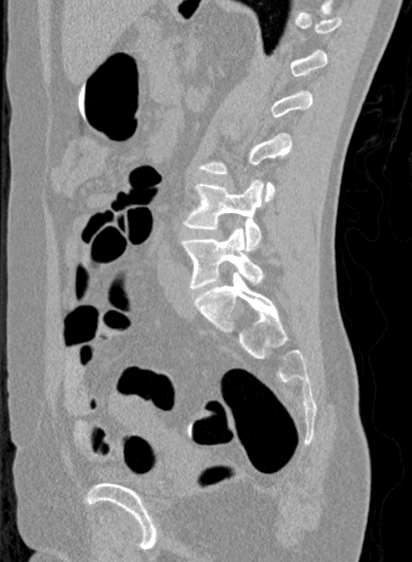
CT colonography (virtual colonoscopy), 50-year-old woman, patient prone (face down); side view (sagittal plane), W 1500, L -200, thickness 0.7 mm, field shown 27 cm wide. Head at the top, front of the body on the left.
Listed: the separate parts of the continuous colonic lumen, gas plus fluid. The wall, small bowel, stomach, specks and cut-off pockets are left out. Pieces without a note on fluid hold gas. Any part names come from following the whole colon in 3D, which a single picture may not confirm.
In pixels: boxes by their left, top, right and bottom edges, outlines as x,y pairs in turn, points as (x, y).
The plane lies 1 cm left of the midline. The open lumen of the colon shows in 5 places.
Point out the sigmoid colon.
Outline (129,367,137,367,140,370,147,370,156,375,165,376,170,382,173,392,171,408,160,408,151,398,144,398,137,393,119,391,119,380,123,372), 1.7 cm wide; outline (210,401,217,401,223,409,226,428,232,434,229,441,207,444,198,443,194,439,193,429,195,422,205,420,206,418,217,414,214,410,206,408), 1.8 cm wide.
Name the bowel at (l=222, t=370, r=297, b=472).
Upper rectum or lowest sigmoid colon, 3.6 cm wide.
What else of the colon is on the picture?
Transverse colon, (l=79, t=54, r=137, b=140), 3.6 cm wide, fluid fills about 5%, tagged (710 HU), up to 5 mm deep, fluid at (l=79, t=86, r=86, b=118).
Rectum, (l=200, t=467, r=229, b=483), 0.9 cm wide.